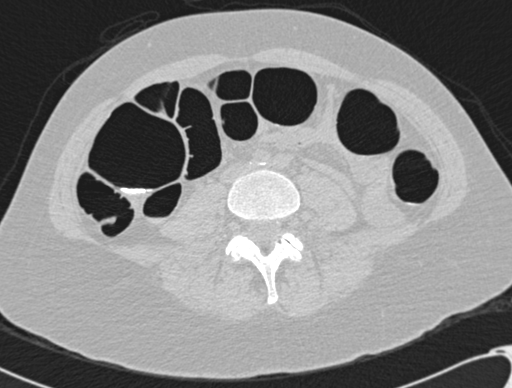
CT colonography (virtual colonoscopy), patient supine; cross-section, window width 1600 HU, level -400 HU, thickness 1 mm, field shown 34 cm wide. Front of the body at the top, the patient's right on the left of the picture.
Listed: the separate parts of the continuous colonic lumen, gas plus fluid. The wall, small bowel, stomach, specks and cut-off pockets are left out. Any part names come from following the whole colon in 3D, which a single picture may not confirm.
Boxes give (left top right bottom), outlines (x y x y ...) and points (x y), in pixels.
Level: about 1 cm above the iliac crests. Colon lumen: 4 pieces.
1. Cecum, on the patient's right: (89 103 184 193); 5.2 cm wide; a little fluid, contrast-tagged, about 1020 HU, up to 5 mm deep, fluid at (121 186 149 193).
2. Transverse colon, near the midline: (253 68 316 124); 3.7 cm wide; no fluid.
3. Transverse colon, on the patient's left: (337 89 398 154); 3.7 cm wide; gas only.
4. Descending colon, on the patient's left: (393 151 437 202); 2.6 cm wide; gas only.